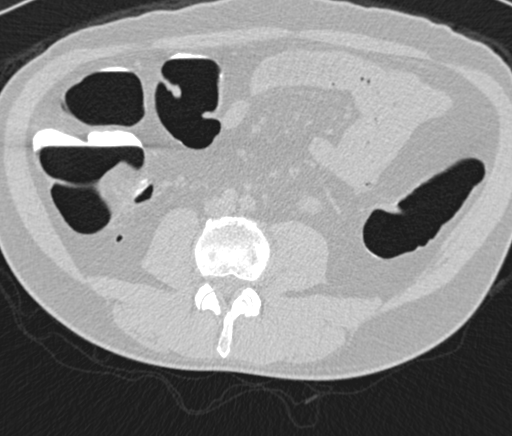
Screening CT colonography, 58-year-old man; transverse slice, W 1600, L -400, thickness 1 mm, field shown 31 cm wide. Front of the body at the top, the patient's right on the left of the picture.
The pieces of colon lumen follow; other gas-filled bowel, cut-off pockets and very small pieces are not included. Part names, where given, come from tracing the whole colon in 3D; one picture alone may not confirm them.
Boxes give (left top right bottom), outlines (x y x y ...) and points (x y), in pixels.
The fluid lies against the front wall of the bowel, so the patient is prone.
Level: about 1 cm above the top of the iliac crests. Colon lumen: 5 pieces.
1. Colon, on the patient's right: (35 128 143 183); 2.7 cm wide; fluid fills about 35%, contrast-tagged, about 920 HU, up to 13 mm deep, fluid at (35 128 140 149).
2. Colon, on the patient's right: (51 185 109 232); 2.4 cm wide; filled with gas.
3. Colon, on the patient's right: (66 67 143 125); 3.4 cm wide; about 5% fluid, contrast-tagged, about 520 HU, up to 4 mm deep, fluid at (101 67 129 72).
4. Colon, near the midline: (156 53 219 148); 2.5 cm wide; 5% of it is fluid, tagged (490 HU), up to 5 mm deep, fluid at (170 53 207 60).
5. Colon, on the patient's left: outline (470 159 482 164 481 179 423 245 390 257 378 255 366 245 364 227 374 211 403 214 401 201 431 179); 2.7 cm wide; no fluid.